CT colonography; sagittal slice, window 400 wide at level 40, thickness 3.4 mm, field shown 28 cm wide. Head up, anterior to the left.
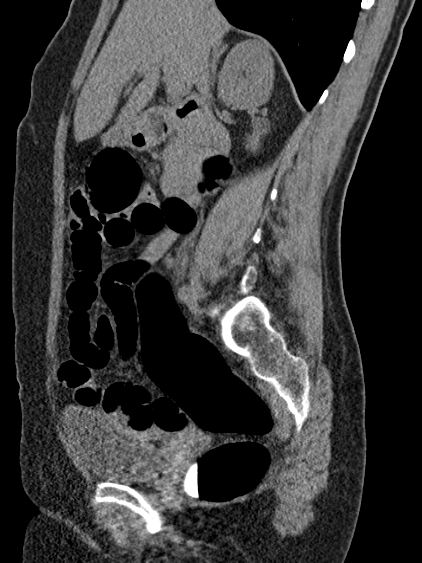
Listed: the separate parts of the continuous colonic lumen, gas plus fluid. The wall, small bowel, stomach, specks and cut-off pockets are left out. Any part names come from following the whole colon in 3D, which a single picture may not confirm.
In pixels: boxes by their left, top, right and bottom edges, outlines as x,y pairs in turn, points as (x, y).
Patient prone: fluid settles along the anterior wall.
The plane lies 4 cm right of the midline. Colon lumen: 4 pieces.
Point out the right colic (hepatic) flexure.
(l=208, t=158, r=225, b=173), 0.9 cm wide, gas only.
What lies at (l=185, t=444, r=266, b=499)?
Rectum, 3.3 cm wide, 10% of it is fluid, tagged (910 HU), up to 11 mm deep, fluid at (l=185, t=464, r=200, b=496).
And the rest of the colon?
Transverse colon, (l=88, t=149, r=140, b=211), 3.1 cm wide, gas-filled, no fluid.
Sigmoid colon near the rectum, outline (152,278,166,286,187,334,211,345,229,373,265,408,268,427,264,431,211,430,154,379,144,360,138,296,139,287), 4.3 cm wide, no fluid.